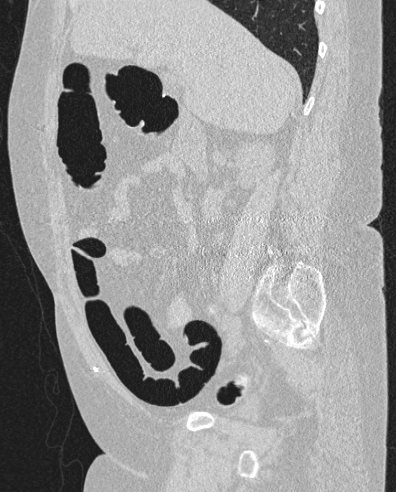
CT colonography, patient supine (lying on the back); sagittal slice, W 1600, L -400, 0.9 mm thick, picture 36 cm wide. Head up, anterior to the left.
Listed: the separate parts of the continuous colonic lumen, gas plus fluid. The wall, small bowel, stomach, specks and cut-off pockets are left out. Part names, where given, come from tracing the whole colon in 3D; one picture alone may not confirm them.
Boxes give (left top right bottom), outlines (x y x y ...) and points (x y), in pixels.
The plane lies 5 cm right of the midline. Colon lumen: 2 pieces.
Transverse colon at (57 63 105 187): 3.9 cm wide, gas-filled, no fluid. Transverse colon at outline (129 65 155 74 161 84 161 97 174 99 177 115 164 129 146 132 142 128 145 125 143 119 134 126 127 124 120 115 121 110 115 107 116 100 107 93 106 76 117 76 119 69): 4.3 cm wide, filled with gas.